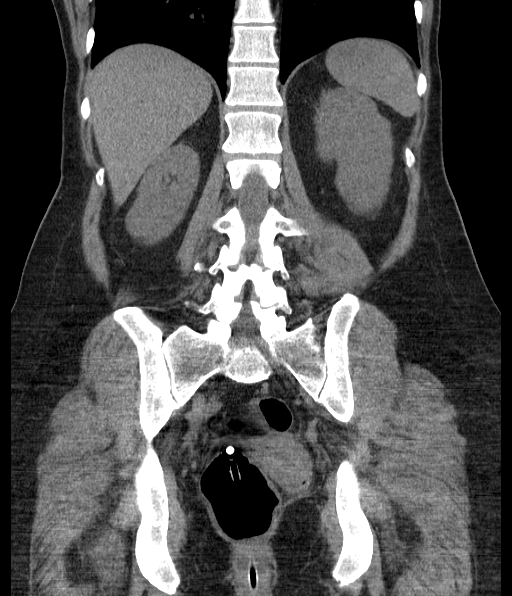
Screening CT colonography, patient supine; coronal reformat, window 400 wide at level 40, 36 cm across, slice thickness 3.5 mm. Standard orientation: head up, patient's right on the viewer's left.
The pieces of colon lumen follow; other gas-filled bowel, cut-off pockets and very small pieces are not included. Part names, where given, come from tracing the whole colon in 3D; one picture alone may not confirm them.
Positions are pixels; a box gives two corners and an outline is an SVG path.
The open lumen of the colon shows in 2 places.
Rectum, near the midline, at outline M223 454L227 460L226 471L239 498L243 497L242 472L235 461L236 454L256 469L276 499L269 512L267 526L257 534L230 535L202 488L204 474Z: 2.7 cm wide, filled with gas. Rectosigmoid region, near the midline, at outline M271 400L273 403L275 402L282 405L288 413L290 419L285 428L280 429L273 426L268 421L266 414L261 406V403L270 402Z: 1.4 cm wide, gas-filled, no fluid.